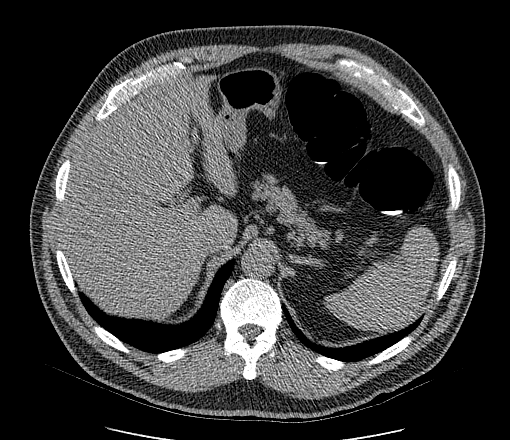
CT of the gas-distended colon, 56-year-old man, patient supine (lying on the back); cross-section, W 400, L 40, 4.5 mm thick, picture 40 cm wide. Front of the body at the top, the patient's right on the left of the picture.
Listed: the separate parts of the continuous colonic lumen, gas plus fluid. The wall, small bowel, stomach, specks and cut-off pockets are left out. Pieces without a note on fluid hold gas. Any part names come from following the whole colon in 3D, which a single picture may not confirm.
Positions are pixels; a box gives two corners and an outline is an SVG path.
Height: about 18 cm above the top of the iliac crests. Colon lumen: 4 pieces.
1. Transverse colon near the splenic flexure, on the patient's left: outline M308 75L337 85L331 94L333 99L342 92L356 99L365 117L355 123L353 129L368 126L367 132L359 134L356 141L327 160H316L308 151V144L321 136L315 133L303 139L291 121L287 92Z; 3.6 cm wide.
2. Splenic flexure, on the patient's left: outline M360 146L363 148L361 154L344 175L339 178H336L328 172L327 165L330 162L340 157L346 152Z; 1.4 cm wide.
3. Splenic flexure, on the patient's left: outline M370 153H372V156L356 182L349 184L346 180L347 176Z; 0.8 cm wide.
4. Descending colon near the splenic flexure, on the patient's left: x1=360 y1=148 x2=432 y2=214; 4.0 cm wide; 5% of it is fluid, contrast-tagged, about 560 HU, up to 7 mm deep, fluid at x1=382 y1=206 x2=406 y2=214.